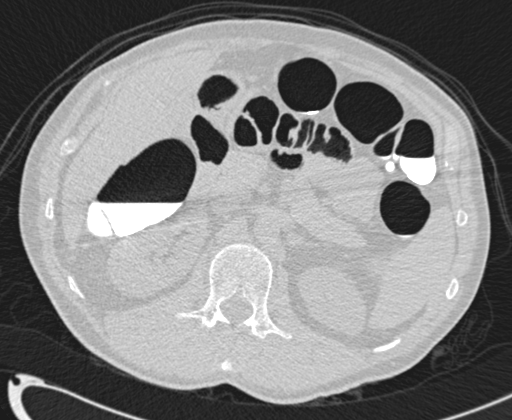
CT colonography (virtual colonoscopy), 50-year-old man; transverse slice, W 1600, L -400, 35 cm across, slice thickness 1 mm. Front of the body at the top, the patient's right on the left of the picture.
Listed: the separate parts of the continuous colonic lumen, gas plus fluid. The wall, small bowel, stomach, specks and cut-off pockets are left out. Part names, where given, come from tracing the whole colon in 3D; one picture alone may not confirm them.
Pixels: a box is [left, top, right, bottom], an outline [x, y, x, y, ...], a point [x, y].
The fluid lies against the back wall of the bowel, so the patient is supine (lying on the back).
Height: about 9 cm above the top of the iliac crests. Colon lumen: 5 pieces.
1. Transverse colon running into the right colic (hepatic) flexure, on the patient's right: [94, 139, 195, 237]; 4.5 cm wide; fluid fills about 35%, contrast-tagged, about 910 HU, up to 26 mm deep, fluid at [94, 200, 180, 237].
2. Transverse colon, on the patient's left: [278, 58, 335, 110]; 3.5 cm wide; gas-filled; some tagged residue lies along the wall.
3. Transverse colon, on the patient's left: [335, 82, 402, 142]; 3.7 cm wide; gas only.
4. Transverse colon, on the patient's left: outline [411, 120, 426, 123, 432, 134, 433, 177, 424, 184, 410, 179, 394, 156, 392, 169, 392, 160, 380, 158, 374, 148, 385, 136, 395, 131, 391, 147, 391, 153, 394, 155, 405, 126]; 2.5 cm wide; fluid fills about 40%, contrast-tagged, about 1020 HU, up to 23 mm deep, fluid at [380, 152, 433, 184].
5. Descending colon near the splenic flexure, on the patient's left: [381, 181, 429, 233]; 3.1 cm wide; no fluid.